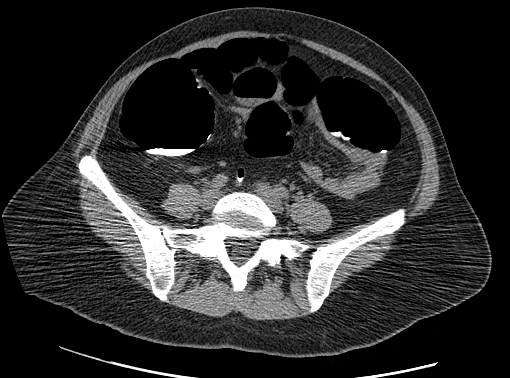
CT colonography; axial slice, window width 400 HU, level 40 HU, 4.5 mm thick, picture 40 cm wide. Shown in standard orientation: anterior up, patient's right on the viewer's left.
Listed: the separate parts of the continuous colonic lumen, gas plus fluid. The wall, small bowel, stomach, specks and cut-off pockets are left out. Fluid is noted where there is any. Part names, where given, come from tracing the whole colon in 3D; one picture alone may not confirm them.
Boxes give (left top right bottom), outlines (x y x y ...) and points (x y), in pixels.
The fluid lies against the posterior wall of the bowel, so the patient is supine.
The slice lies about 3 cm below the iliac crests. 3 separate pieces of colon lumen.
1. Colon, on the patient's right: (124 60 212 154); 6.0 cm wide; 5% of it is fluid, tagged bright, near 1510 HU, up to 7 mm deep, fluid at (147 146 193 154).
2. Colon, near the midline: (246 103 291 155); 2.7 cm wide.
3. Colon, on the patient's left: (318 78 398 150); 4.2 cm wide; a little fluid, contrast-tagged, about 430 HU, fluid at (331 129 349 139).